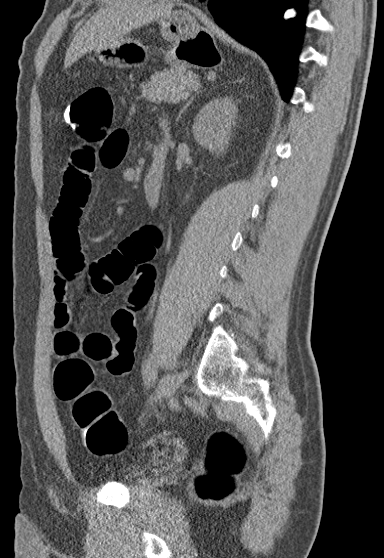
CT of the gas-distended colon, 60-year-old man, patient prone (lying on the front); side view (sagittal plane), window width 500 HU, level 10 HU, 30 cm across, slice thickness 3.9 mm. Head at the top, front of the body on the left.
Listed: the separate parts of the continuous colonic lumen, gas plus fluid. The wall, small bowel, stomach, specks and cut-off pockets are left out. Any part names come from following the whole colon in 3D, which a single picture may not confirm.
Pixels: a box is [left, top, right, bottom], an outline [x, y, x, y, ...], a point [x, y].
The plane lies 3 cm left of the midline. Colon lumen: 6 pieces.
1. Sigmoid colon: [55, 361, 91, 398]; 2.4 cm wide; gas only.
2. Transverse colon: outline [96, 89, 101, 89, 106, 93, 111, 104, 111, 114, 108, 123, 102, 123, 93, 130, 102, 134, 102, 137, 90, 139, 82, 134, 79, 119, 73, 120, 73, 127, 66, 121, 65, 112, 68, 106, 84, 94]; 2.7 cm wide; about 5% fluid, contrast-tagged, about 710 HU, up to 8 mm deep, fluid at [65, 108, 74, 127].
3. Sigmoid colon: outline [95, 392, 104, 395, 109, 401, 109, 405, 107, 408, 99, 412, 85, 425, 82, 426, 76, 420, 74, 416, 74, 410, 79, 404, 78, 400, 88, 394]; 1.7 cm wide; filled with gas.
4. Sigmoid colon: [87, 413, 126, 453]; 2.6 cm wide; gas only.
5. Rectum: [197, 476, 231, 497]; 1.6 cm wide; gas-filled, no fluid.
6. Rectum: [208, 435, 242, 472]; 2.5 cm wide; no fluid.